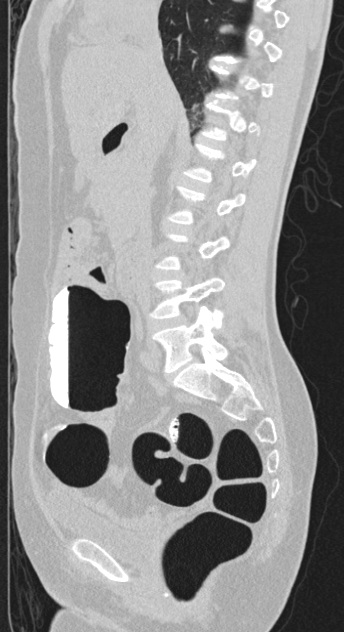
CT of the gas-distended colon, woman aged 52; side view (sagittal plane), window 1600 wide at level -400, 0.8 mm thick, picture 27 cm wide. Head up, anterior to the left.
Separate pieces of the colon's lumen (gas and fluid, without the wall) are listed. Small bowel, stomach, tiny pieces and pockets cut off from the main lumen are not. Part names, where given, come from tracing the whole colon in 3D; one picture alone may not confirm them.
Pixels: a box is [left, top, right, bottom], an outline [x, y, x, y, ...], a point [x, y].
Patient prone (lying on the front): fluid settles along the anterior wall.
The plane lies 2 cm right of the midline. 7 separate pieces of colon lumen.
Transverse colon at [41, 424, 108, 487]: 4.6 cm wide, 5% of it is fluid, near 140 HU, up to 6 mm deep, fluid at [41, 434, 48, 459]. Cecum at [49, 286, 129, 411]: 5.9 cm wide, fluid fills about 25%, tagged (870 HU), up to 17 mm deep, fluid at [49, 288, 70, 408]. Sigmoid colon at outline [144, 433, 157, 434, 167, 441, 169, 449, 156, 449, 153, 456, 157, 459, 172, 458, 180, 463, 180, 482, 186, 480, 191, 465, 201, 465, 208, 471, 210, 483, 201, 498, 183, 506, 161, 500, 156, 495, 162, 479, 158, 477, 152, 483, 145, 481, 135, 469, 133, 461, 135, 440]: 1.9 cm wide, no fluid. Rectum at outline [206, 512, 247, 526, 250, 543, 242, 553, 214, 566, 191, 597, 178, 598, 164, 574, 166, 545, 187, 523]: 3.9 cm wide, filled with gas. Sigmoid colon at [170, 414, 212, 458]: 2.7 cm wide, fluid fills about 10%, tagged (490 HU), up to 8 mm deep, fluid at [170, 428, 179, 442]. Upper rectum or lowest sigmoid colon at [214, 482, 267, 521]: 2.8 cm wide, gas only. Sigmoid colon at [217, 429, 261, 478]: 3.1 cm wide, no fluid.